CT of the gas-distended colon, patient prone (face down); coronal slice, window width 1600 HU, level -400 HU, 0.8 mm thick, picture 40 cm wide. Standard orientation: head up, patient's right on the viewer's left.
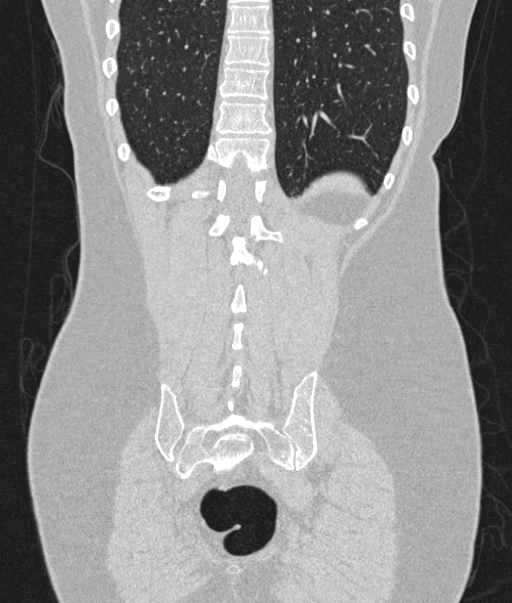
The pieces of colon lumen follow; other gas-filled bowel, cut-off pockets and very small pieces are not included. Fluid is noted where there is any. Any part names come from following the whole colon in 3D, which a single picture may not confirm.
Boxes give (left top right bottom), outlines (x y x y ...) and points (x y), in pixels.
One piece of colon lumen.
1. Rectum, near the midline: (201 486 275 555); 3.1 cm wide.